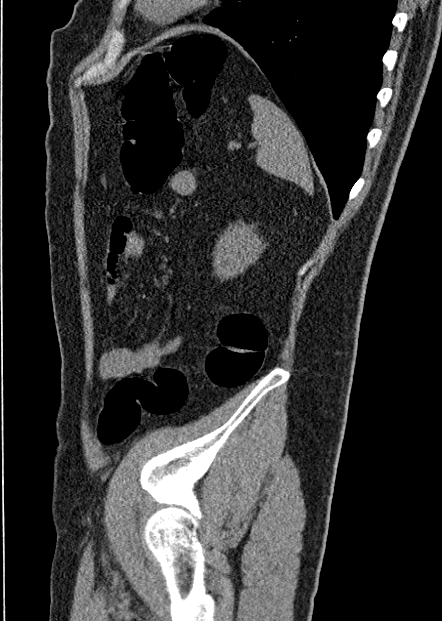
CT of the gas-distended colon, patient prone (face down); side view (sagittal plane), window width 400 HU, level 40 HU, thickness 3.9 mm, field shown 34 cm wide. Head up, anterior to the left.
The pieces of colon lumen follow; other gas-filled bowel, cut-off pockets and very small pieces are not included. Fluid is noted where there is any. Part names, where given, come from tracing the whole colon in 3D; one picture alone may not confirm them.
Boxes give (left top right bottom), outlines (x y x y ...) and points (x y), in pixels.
The plane lies 10 cm left of the midline. 5 separate pieces of colon lumen.
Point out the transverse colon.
(122 56 182 193), 3.5 cm wide.
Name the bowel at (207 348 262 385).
Sigmoid-descending junction, 2.5 cm wide.
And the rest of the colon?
Sigmoid colon, outline (161 370 173 371 183 379 185 397 179 406 172 411 157 413 146 408 136 396 133 402 138 412 133 427 119 438 104 438 99 430 100 416 110 392 125 380 140 380 158 388 160 385 155 374), 2.6 cm wide.
Descending colon running into the splenic flexure, outline (191 36 200 39 214 37 223 47 220 65 207 90 205 104 199 110 193 110 190 106 187 90 200 79 194 76 186 83 181 83 171 74 167 65 167 59 173 54 175 43), 3.1 cm wide.
Descending colon, (218 315 265 348), 2.4 cm wide.